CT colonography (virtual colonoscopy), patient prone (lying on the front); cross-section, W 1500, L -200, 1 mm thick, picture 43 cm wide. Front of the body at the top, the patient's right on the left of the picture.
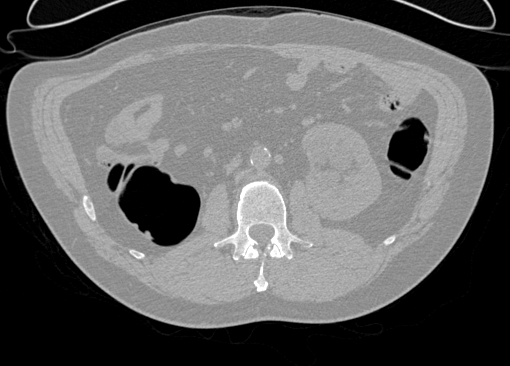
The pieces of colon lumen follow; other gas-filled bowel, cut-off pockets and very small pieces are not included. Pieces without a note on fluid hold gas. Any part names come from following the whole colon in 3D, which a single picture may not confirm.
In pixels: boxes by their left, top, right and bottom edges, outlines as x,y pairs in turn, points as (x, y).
Level: about 7 cm above the iliac crests. Colon lumen: 4 pieces.
Cecum, on the patient's right, at outline (118,164,123,167,116,186,113,190,110,188,108,178,111,170): 0.9 cm wide. Ascending colon near the cecum, on the patient's right, at (l=119, t=166, r=199, b=245): 4.7 cm wide. Descending colon, on the patient's left, at (l=388, t=118, r=426, b=169): 3.0 cm wide. Descending colon, on the patient's left, at (l=391, t=166, r=409, b=178): 0.5 cm wide.